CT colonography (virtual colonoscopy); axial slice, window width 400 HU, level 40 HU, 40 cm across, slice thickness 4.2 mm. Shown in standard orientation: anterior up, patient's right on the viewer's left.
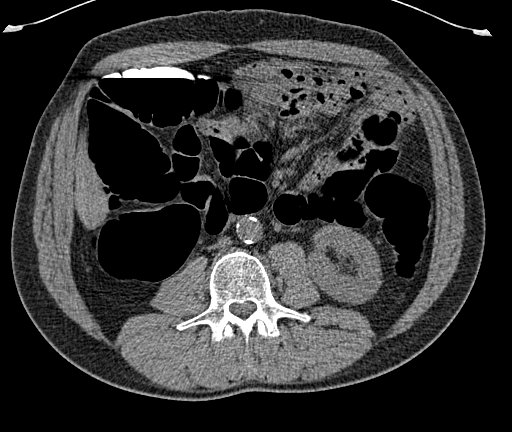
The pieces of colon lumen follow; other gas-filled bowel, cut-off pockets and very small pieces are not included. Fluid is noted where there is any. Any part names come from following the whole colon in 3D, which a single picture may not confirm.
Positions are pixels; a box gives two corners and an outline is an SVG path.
Patient prone (face down): fluid settles along the anterior wall.
Height: about 5 cm above the top of the iliac crests. The open lumen of the colon shows in 8 places.
Transverse colon running into the right colic (hepatic) flexure, on the patient's right, at outline M91 100L126 117L155 140L169 164L159 177L170 174L177 185L170 198L153 201L126 197L123 190L113 191L116 186L113 182H105L97 169L101 160L94 159L90 151Z: 4.7 cm wide. Ascending colon near the right colic (hepatic) flexure, on the patient's right, at x1=99 y1=205 x2=198 y2=280: 5.1 cm wide. Transverse colon, on the patient's right, at x1=100 y1=68 x2=217 y2=125: 3.9 cm wide, fluid fills about 20%, tagged (700 HU), up to 11 mm deep, fluid at x1=105 y1=68 x2=199 y2=81. Transverse colon, near the midline, at x1=227 y1=93 x2=238 y2=104: 0.7 cm wide. Descending colon, on the patient's left, at x1=366 y1=175 x2=428 y2=243: 3.1 cm wide. Transverse colon, on the patient's left, at x1=367 y1=118 x2=376 y2=135: 0.6 cm wide. Transverse colon, on the patient's left, at x1=376 y1=122 x2=394 y2=142: 1.2 cm wide. Descending colon, on the patient's left, at outline M413 246H417L419 248L418 252L414 255L416 258L415 260L410 263L403 262L401 258L407 257L408 255L402 253L398 249Z: 0.7 cm wide.
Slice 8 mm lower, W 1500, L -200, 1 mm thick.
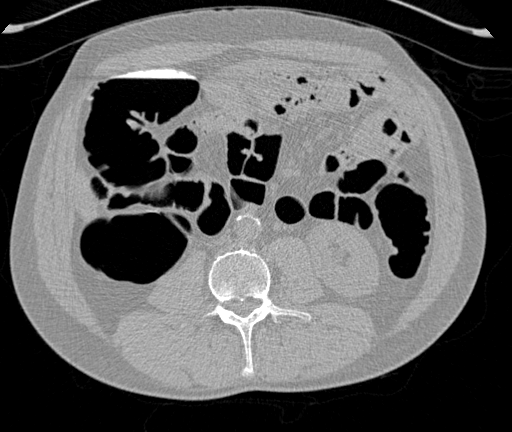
The open lumen of the colon shows in 4 places.
Ascending colon near the right colic (hepatic) flexure, on the patient's right, at x1=81 y1=213 x2=186 y2=283: 5.2 cm wide. Transverse colon near the right colic (hepatic) flexure, on the patient's right, at outline M164 69L193 77L198 84L193 101L160 123L158 111L151 121L144 110L130 109L128 113L140 122L125 119L133 131L138 130V135L147 132L157 143L158 150L148 161L161 158L164 172L139 185H115L101 174L110 166L103 163L95 167L89 160L92 154L84 145L93 93L100 89V83L116 75Z: 3.6 cm wide, 5% of it is fluid, contrast-tagged, about 700 HU, up to 9 mm deep, fluid at x1=118 y1=69 x2=193 y2=80. Ascending colon near the right colic (hepatic) flexure, on the patient's right, at x1=175 y1=215 x2=189 y2=229: 0.5 cm wide. Descending colon, on the patient's left, at x1=375 y1=184 x2=429 y2=277: 3.6 cm wide.
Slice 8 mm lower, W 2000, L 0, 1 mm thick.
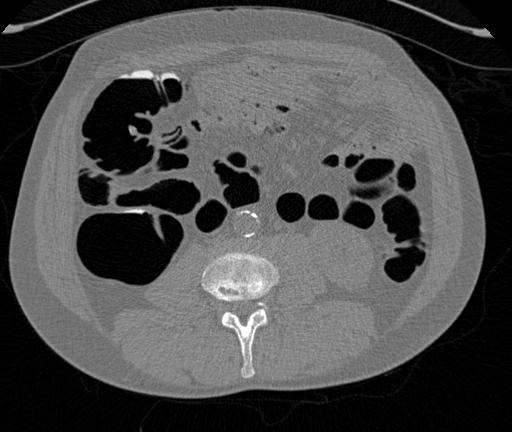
5 separate pieces of colon lumen.
Ascending colon near the right colic (hepatic) flexure, on the patient's right, at x1=77 y1=213 x2=182 y2=284: 5.2 cm wide, gas, with bright residue at its wall. Transverse colon near the right colic (hepatic) flexure, on the patient's right, at outline M137 71H149L160 77L152 82L166 101L153 114L148 109L133 113L151 124L148 133L127 125L128 133L135 136L134 142L147 139L145 145L152 147L151 158L127 173H120L121 169L116 167L106 170L97 164L103 160L100 157L92 158L86 153L85 143L91 139L83 134V124L108 86L121 75Z: 3.3 cm wide, about 5% fluid, tagged bright, near 760 HU, up to 8 mm deep, fluid at x1=120 y1=71 x2=160 y2=80. Transverse colon, on the patient's right, at x1=163 y1=74 x2=181 y2=101: 1.2 cm wide, about 20% fluid, tagged bright, near 720 HU, up to 5 mm deep, fluid at x1=163 y1=74 x2=176 y2=80. Descending colon, on the patient's left, at x1=382 y1=196 x2=418 y2=241: 2.4 cm wide. Descending colon, on the patient's left, at outline M413 246L420 252L424 253L421 263L415 264L414 269L404 280L397 281L390 277L385 270L386 262L390 259L401 256L396 249H405Z: 1.8 cm wide.